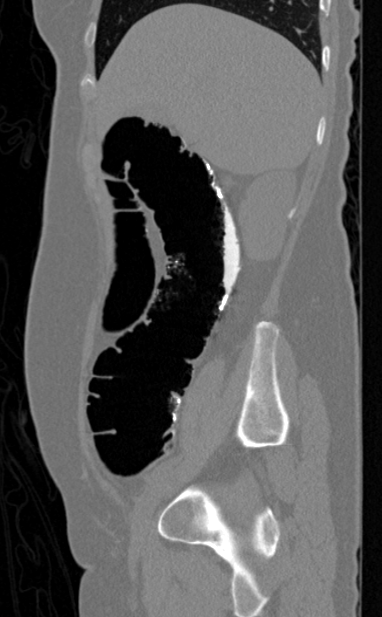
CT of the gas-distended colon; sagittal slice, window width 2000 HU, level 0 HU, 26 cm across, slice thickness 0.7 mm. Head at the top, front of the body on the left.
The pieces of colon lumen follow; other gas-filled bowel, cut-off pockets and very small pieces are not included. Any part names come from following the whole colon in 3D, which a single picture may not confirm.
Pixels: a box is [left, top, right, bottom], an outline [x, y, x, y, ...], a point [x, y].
Patient supine (lying on the back): fluid settles along the posterior wall.
The plane lies 8 cm right of the midline. 3 separate pieces of colon lumen.
Stretch from the ascending colon to the cecum at outline [131, 117, 141, 119, 144, 128, 151, 123, 165, 128, 180, 139, 180, 153, 187, 151, 190, 158, 195, 153, 210, 166, 211, 179, 221, 187, 218, 200, 235, 227, 239, 271, 202, 337, 200, 353, 191, 358, 193, 374, 182, 395, 169, 391, 167, 411, 175, 420, 161, 434, 162, 439, 171, 434, 162, 453, 124, 476, 110, 470, 95, 443, 94, 436, 117, 431, 92, 429, 88, 397, 101, 396, 89, 389, 90, 382, 114, 377, 94, 374, 94, 366, 109, 348, 122, 353, 116, 344, 120, 337, 152, 322, 148, 313, 162, 300, 162, 277, 172, 279, 172, 269, 188, 272, 180, 260, 183, 252, 173, 257, 165, 251, 155, 211, 129, 182, 129, 160, 123, 162, 122, 178, 102, 169, 107, 133]: 4.7 cm wide, 5% of it is fluid, tagged bright, near 800 HU, fluid at [203, 162, 212, 175], [209, 179, 223, 199] and [213, 201, 239, 314]. Transverse colon near the hepatic flexure at [103, 212, 154, 330]: 2.8 cm wide, filled with gas. Transverse colon running into the hepatic flexure at outline [106, 180, 115, 181, 116, 183, 124, 183, 129, 188, 133, 196, 128, 199, 130, 201, 134, 201, 136, 206, 115, 207, 114, 200, 116, 198, 111, 195]: 1.1 cm wide, no fluid.